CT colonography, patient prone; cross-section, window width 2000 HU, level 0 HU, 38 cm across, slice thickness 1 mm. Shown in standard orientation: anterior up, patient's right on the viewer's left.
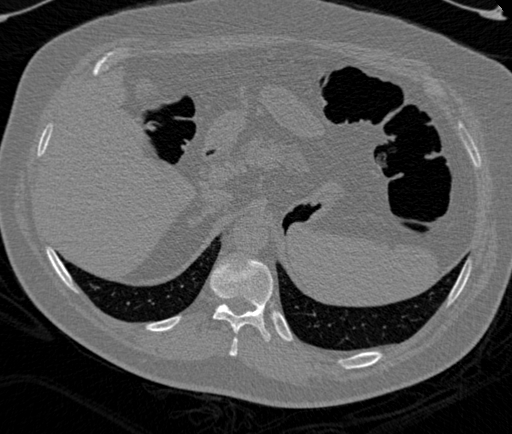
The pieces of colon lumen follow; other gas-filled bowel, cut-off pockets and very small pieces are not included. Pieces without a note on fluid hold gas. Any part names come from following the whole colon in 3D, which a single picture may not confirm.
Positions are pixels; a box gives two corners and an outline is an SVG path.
Level: about 18 cm above the top of the iliac crests. The open lumen of the colon shows in 4 places.
Transverse colon running into the hepatic flexure, on the patient's right, at outline M184 97L191 100L193 114L191 116L173 115L171 118L177 121H191L195 126L194 132L190 139L184 137L182 139L184 143H181L179 147L183 152L177 161L171 163L161 158L152 138L147 133V131L154 132L157 129L155 125L159 127L163 125L153 119L145 122L148 112H157L167 105L179 102Z: 2.0 cm wide. Transverse colon, on the patient's left, at x1=323 y1=67 x2=402 y2=123: 3.6 cm wide. Descending colon running into the splenic flexure, on the patient's left, at outline M408 105L426 114L430 119L423 124L432 126L438 136L439 150L433 149L423 158L442 157L450 176L446 209L429 221L399 216L391 210L389 183L404 173L387 176L383 171L388 167L386 152L376 156L374 153L378 146L396 140L397 135L386 133L384 127Z: 3.8 cm wide. Descending colon near the splenic flexure, on the patient's left, at x1=405 y1=223 x2=426 y2=231: 0.4 cm wide.